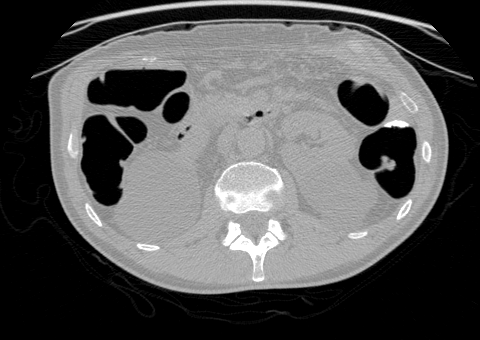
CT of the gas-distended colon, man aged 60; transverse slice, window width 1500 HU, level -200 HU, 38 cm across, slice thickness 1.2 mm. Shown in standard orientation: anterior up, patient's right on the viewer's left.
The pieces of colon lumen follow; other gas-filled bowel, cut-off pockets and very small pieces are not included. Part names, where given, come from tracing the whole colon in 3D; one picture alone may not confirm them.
Pixels: a box is [left, top, right, bottom], an outline [x, y, x, y, ...], a point [x, y].
Patient prone (lying on the front): fluid settles along the anterior wall.
The slice lies about 10 cm above the top of the iliac crests. Colon lumen: 6 pieces.
1. Ascending colon near the right colic (hepatic) flexure, on the patient's right: outline [99, 115, 104, 116, 132, 146, 127, 157, 118, 160, 121, 168, 117, 186, 121, 189, 120, 196, 116, 202, 108, 205, 95, 198, 96, 193, 90, 187, 81, 164, 83, 144, 87, 139, 82, 135, 84, 124, 90, 117]; 3.0 cm wide; gas only.
2. Transverse colon near the right colic (hepatic) flexure, on the patient's right: [88, 58, 185, 110]; 3.9 cm wide; 25% of it is fluid, untagged (40 HU), up to 16 mm deep, fluid at [96, 58, 184, 78].
3. Right colic (hepatic) flexure running into the ascending colon, on the patient's right: outline [117, 117, 132, 117, 140, 121, 146, 129, 145, 136, 138, 142, 135, 142, 118, 123, 116, 118]; 1.5 cm wide; gas-filled, no fluid.
4. Right colic (hepatic) flexure, on the patient's right: [163, 92, 188, 122]; 1.7 cm wide; gas only.
5. Transverse colon, on the patient's left: outline [348, 80, 351, 82, 350, 90, 352, 92, 361, 86, 369, 85, 383, 101, 387, 101, 386, 113, 382, 120, 372, 125, 366, 124, 354, 116, 341, 103, 338, 89, 340, 84]; 2.5 cm wide; gas only.
6. Descending colon, on the patient's left: [359, 121, 415, 197]; 2.9 cm wide; 5% of it is fluid, contrast-tagged, about 870 HU, up to 6 mm deep, fluid at [384, 121, 409, 128].